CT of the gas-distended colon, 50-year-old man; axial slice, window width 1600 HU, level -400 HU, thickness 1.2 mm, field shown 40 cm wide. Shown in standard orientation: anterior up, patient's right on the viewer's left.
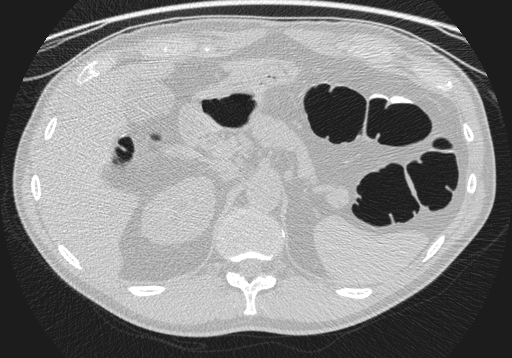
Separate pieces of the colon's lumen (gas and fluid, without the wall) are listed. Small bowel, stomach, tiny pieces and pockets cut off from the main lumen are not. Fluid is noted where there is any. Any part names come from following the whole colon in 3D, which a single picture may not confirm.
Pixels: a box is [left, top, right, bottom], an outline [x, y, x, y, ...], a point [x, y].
Patient prone: fluid settles along the anterior wall.
The slice lies about 16 cm above the top of the iliac crests. Colon lumen: 6 pieces.
1. Transverse colon running into the right colic (hepatic) flexure, on the patient's right: outline [125, 137, 128, 137, 130, 139, 133, 150, 130, 153, 131, 156, 128, 159, 127, 158, 125, 160, 120, 158, 120, 160, 119, 159, 121, 157, 117, 154, 116, 150, 120, 149, 123, 152, 126, 152, 128, 150, 126, 147, 119, 143, 120, 139]; 0.7 cm wide.
2. Transverse colon, on the patient's left: [304, 84, 365, 143]; 3.7 cm wide.
3. Descending colon running into the left colic (splenic) flexure, on the patient's left: [352, 164, 418, 225]; 3.3 cm wide.
4. Transverse colon, on the patient's left: [367, 94, 431, 145]; 3.6 cm wide; fluid fills about 10%, tagged (580 HU), fluid at [371, 94, 412, 106].
5. Left colic (splenic) flexure, on the patient's left: [407, 152, 457, 209]; 2.6 cm wide.
6. Transverse colon near the left colic (splenic) flexure, on the patient's left: [433, 139, 450, 148]; 0.7 cm wide.